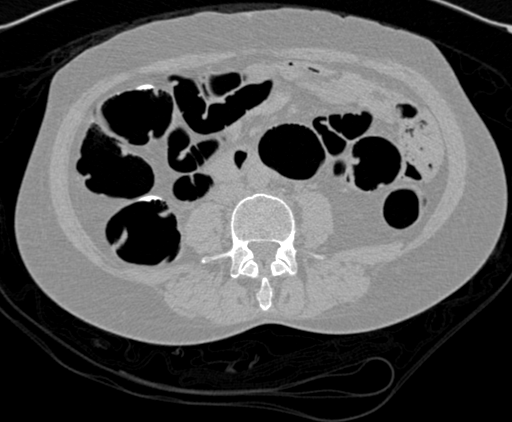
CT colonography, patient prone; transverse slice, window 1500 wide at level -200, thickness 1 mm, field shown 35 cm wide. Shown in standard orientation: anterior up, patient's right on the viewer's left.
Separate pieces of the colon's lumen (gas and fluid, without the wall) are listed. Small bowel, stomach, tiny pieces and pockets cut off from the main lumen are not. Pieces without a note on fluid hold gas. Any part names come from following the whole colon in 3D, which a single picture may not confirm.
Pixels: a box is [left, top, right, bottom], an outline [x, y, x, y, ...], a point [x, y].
The slice lies about 3 cm above the iliac crests. The open lumen of the colon shows in 6 places.
1. Transverse colon near the right colic (hepatic) flexure, on the patient's right: outline [92, 128, 98, 135, 114, 139, 112, 142, 119, 148, 121, 157, 137, 157, 149, 166, 153, 181, 146, 192, 128, 198, 93, 191, 86, 185, 92, 176, 89, 172, 81, 173, 77, 163, 82, 157, 83, 142]; 2.8 cm wide.
2. Transverse colon, on the patient's right: [102, 85, 172, 144]; 3.1 cm wide; a little fluid, tagged (740 HU), up to 5 mm deep, fluid at [137, 85, 152, 91].
3. Ascending colon near the right colic (hepatic) flexure, on the patient's right: [106, 200, 179, 264]; 3.1 cm wide; gas, with bright residue at its wall.
4. Sigmoid colon, near the midline: [259, 124, 324, 178]; 3.5 cm wide.
5. Sigmoid colon, on the patient's left: [353, 137, 399, 190]; 2.7 cm wide.
6. Descending colon, on the patient's left: [384, 190, 417, 227]; 2.3 cm wide.